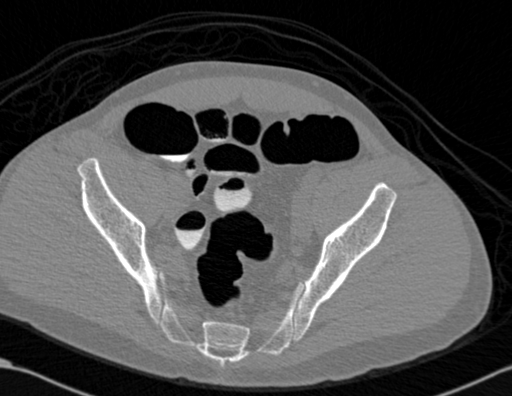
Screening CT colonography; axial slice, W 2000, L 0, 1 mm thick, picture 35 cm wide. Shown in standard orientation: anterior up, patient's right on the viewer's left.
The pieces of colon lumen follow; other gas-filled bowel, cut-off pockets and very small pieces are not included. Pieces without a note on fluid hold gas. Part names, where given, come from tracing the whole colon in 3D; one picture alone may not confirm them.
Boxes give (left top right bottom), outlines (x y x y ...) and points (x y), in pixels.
The fluid lies against the posterior wall of the bowel, so the patient is supine (lying on the back).
The slice lies about 9 cm below the top of the iliac crests. 3 separate pieces of colon lumen.
Cecum, on the patient's right, at (124 103 197 161): 3.4 cm wide, 5% of it is fluid, tagged bright, near 1000 HU, up to 7 mm deep, fluid at (156 152 188 161). Upper rectum or lowest sigmoid colon, near the midline, at outline (239 212 246 212 260 222 263 232 271 236 271 248 262 259 250 257 237 249 235 255 242 272 232 285 238 293 214 305 201 287 198 259 208 250 212 223): 2.6 cm wide. Sigmoid colon, on the patient's left, at (261 115 358 163): 3.0 cm wide.
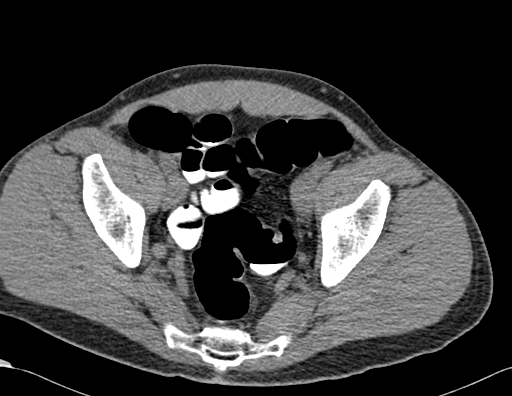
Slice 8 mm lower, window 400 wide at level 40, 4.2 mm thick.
Colon lumen: 4 pieces.
Cecum, on the patient's right, at (131 108 190 150): 2.5 cm wide. Sigmoid colon near the rectum, near the midline, at outline (237 209 253 217 262 231 270 231 273 245 282 244 287 235 292 250 284 264 262 273 252 268 237 245 232 245 230 250 241 272 233 274 230 280 245 288 247 306 239 314 223 318 208 309 200 297 194 254 203 246 206 220): 2.7 cm wide, fluid fills about 5%, contrast-tagged, about 910 HU, up to 9 mm deep, fluid at (251 261 284 273). Sigmoid colon, near the midline, at (239 142 259 163): 0.9 cm wide. Sigmoid colon, on the patient's left, at (257 120 347 171): 2.7 cm wide.
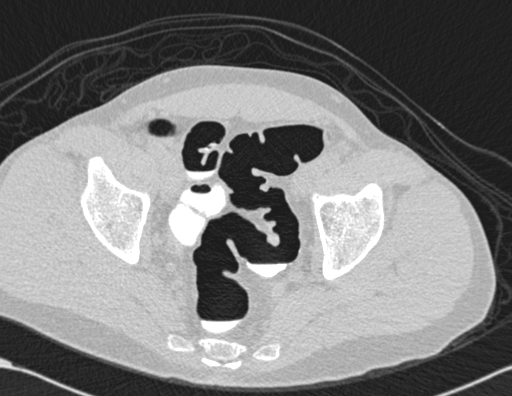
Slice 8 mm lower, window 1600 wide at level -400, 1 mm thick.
2 separate pieces of colon lumen.
Cecum, on the patient's right, at (149 120 172 134): 1.1 cm wide. Sigmoid colon near the rectum, across the midline, at outline (296 125 321 130 316 156 302 161 294 153 297 166 288 174 250 168 265 180 259 190 282 191 297 221 296 255 275 274 262 275 227 237 237 268 225 268 221 275 244 290 247 309 233 326 209 330 197 310 194 261 208 223 235 213 272 247 281 241 273 229 277 222 264 217 269 206 232 202 234 190 219 175 223 156 234 152 230 142 238 135 256 133 263 144 265 130): 3.3 cm wide, 5% of it is fluid, tagged bright, near 1140 HU, up to 10 mm deep, fluid at (248 261 290 275) and (201 318 240 331).